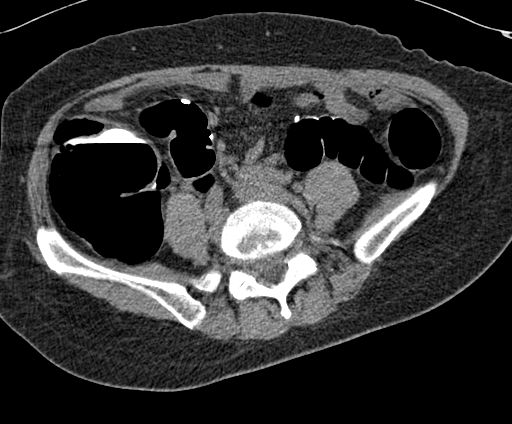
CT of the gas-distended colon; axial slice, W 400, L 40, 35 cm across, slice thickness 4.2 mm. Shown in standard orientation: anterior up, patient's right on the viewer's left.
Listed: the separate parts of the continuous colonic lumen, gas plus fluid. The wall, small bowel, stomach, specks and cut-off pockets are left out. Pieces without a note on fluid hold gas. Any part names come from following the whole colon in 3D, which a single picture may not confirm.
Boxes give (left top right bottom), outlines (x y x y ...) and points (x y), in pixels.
Patient prone: fluid settles along the anterior wall.
Height: about 2 cm below the top of the iliac crests. 5 separate pieces of colon lumen.
1. Colonic loop, on the patient's right: (51 129 161 260); 4.2 cm wide; fluid fills about 5%, contrast-tagged, about 610 HU, up to 12 mm deep, fluid at (76 129 145 145).
2. Colonic loop, on the patient's right: outline (171 101 179 101 188 106 192 104 205 118 209 141 203 149 213 153 213 162 202 172 187 176 176 163 171 143 179 136 178 129 172 127 166 134 158 134 148 129 144 122 147 111); 2.2 cm wide; gas-filled; some tagged residue lies along the wall.
3. Colonic loop, on the patient's left: outline (322 118 333 122 338 120 367 135 385 160 382 179 374 180 362 171 366 159 364 150 356 165 348 164 339 158 339 147 334 156 327 154 326 141 321 134 318 136 321 154 317 163 299 168 290 162 287 146 296 127 307 121 318 122); 2.3 cm wide.
4. Colonic loop, on the patient's left: (388 167 409 184); 1.1 cm wide.
5. Colonic loop, on the patient's left: (390 110 438 166); 2.7 cm wide.
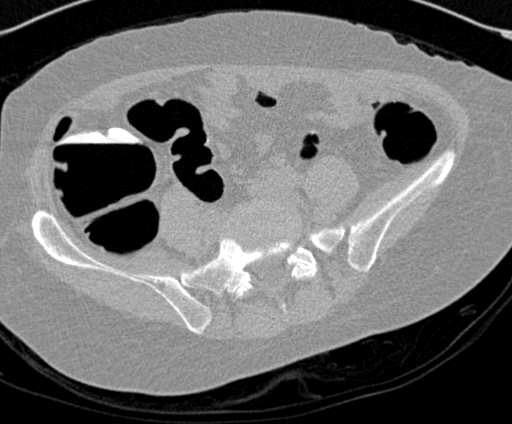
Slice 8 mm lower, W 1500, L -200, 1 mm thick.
The open lumen of the colon shows in 5 places.
1. Colonic loop, on the patient's right: (54 128 154 216); 4.8 cm wide; 15% of it is fluid, contrast-tagged, about 650 HU, up to 12 mm deep, fluid at (60 128 141 145).
2. Colonic loop, on the patient's right: outline (144 200 152 203 157 212 157 229 155 235 139 248 122 253 108 250 90 239 89 230 85 231 96 219); 2.9 cm wide.
3. Colonic loop, on the patient's right: outline (146 100 161 107 170 100 180 100 197 110 205 135 202 144 211 156 209 162 198 165 194 173 214 171 222 183 219 197 211 201 201 199 183 184 174 170 173 164 182 155 172 153 171 149 177 139 190 133 188 127 177 127 166 140 158 141 129 121 129 110); 2.3 cm wide.
4. Colonic loop, on the patient's left: (301 135 317 157); 0.8 cm wide.
5. Colonic loop, on the patient's left: (375 102 435 163); 3.1 cm wide.
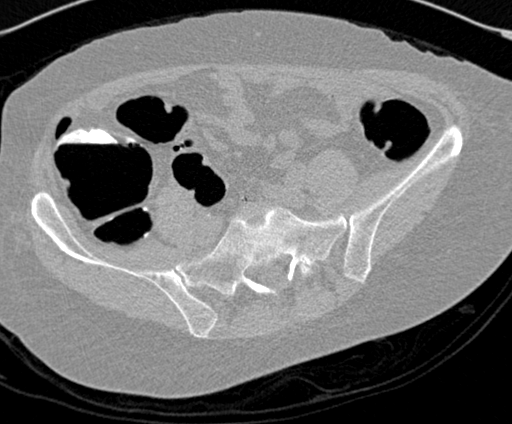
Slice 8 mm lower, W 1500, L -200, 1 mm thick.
Colon lumen: 5 pieces.
1. Colonic loop, on the patient's right: (55 129 151 219); 4.9 cm wide; about 15% fluid, tagged bright, near 1020 HU, up to 12 mm deep, fluid at (59 129 133 145).
2. Colonic loop, on the patient's right: outline (139 208 147 213 151 223 149 229 136 239 127 243 118 243 113 240 102 240 96 236 96 229 105 223 110 222 124 213); 2.0 cm wide; gas, with bright residue at its wall.
3. Colonic loop, on the patient's right: (117 96 186 142); 2.6 cm wide.
4. Colonic loop, on the patient's right: outline (194 153 201 156 201 165 208 167 222 181 224 186 223 195 209 205 199 202 195 197 195 188 187 188 182 185 174 175 172 164 176 157 181 154); 2.0 cm wide.
5. Colonic loop, on the patient's left: (361 100 428 159); 2.8 cm wide.